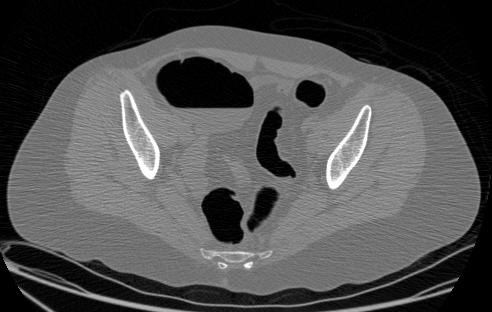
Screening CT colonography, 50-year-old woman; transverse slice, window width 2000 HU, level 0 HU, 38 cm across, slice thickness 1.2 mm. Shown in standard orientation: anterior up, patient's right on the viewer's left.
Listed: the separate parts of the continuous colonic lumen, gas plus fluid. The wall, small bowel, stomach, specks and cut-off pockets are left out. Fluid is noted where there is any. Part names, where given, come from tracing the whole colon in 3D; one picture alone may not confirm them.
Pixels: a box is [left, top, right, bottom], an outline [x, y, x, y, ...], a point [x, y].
The fluid lies against the back wall of the bowel, so the patient is supine (face up).
The slice lies about 9 cm below the top of the iliac crests. The open lumen of the colon shows in 5 places.
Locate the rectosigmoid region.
Near the midline, [202, 188, 242, 243], 2.6 cm wide.
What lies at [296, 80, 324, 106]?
Sigmoid colon, 1.7 cm wide.
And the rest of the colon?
Cecum, near the midline, [157, 57, 252, 132], 5.0 cm wide, fluid fills about 30%, not tagged, about 30 HU, up to 21 mm deep, fluid at [171, 106, 252, 132].
Rectum, near the midline, outline [264, 188, 274, 190, 276, 192, 276, 198, 271, 202, 272, 205, 268, 213, 265, 216, 263, 216, 262, 219, 259, 220, 252, 229, 250, 229, 248, 226, 248, 221, 252, 218, 252, 216, 255, 213, 254, 211, 258, 194, 261, 191, 263, 191], 1.2 cm wide.
Sigmoid colon, on the patient's left, outline [276, 109, 274, 111, 280, 117, 281, 123, 280, 126, 275, 129, 276, 134, 272, 140, 278, 158, 290, 166, 294, 172, 294, 176, 290, 174, 276, 175, 263, 166, 257, 156, 257, 146, 262, 125, 268, 112], 1.6 cm wide.